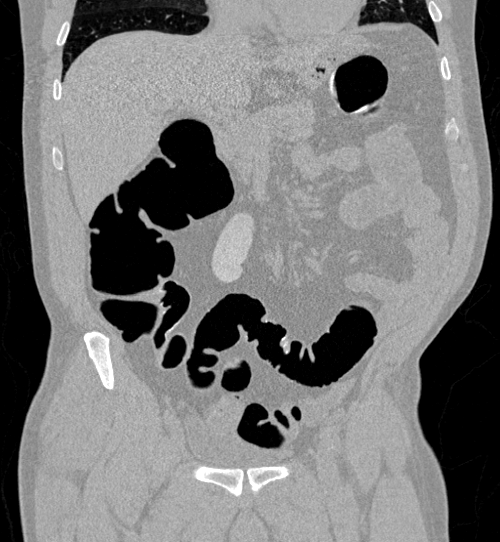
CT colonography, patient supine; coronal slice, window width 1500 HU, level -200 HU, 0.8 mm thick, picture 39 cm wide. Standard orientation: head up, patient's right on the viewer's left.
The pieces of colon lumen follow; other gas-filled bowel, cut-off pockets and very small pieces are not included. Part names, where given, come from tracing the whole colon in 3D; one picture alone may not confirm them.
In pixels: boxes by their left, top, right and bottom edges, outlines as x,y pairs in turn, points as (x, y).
4 separate pieces of colon lumen.
1. Stretch from the ascending colon to the cecum, on the patient's right: outline (187,119,209,129,215,156,231,181,231,200,198,218,186,212,188,223,173,230,153,222,139,207,137,216,145,227,161,235,155,242,166,241,172,247,170,274,164,277,158,273,154,286,133,293,116,294,94,288,91,234,98,235,100,230,89,223,96,209,112,195,114,209,121,214,121,184,144,171,154,159,162,159,175,168,176,164,162,152,159,141,169,126); 5.3 cm wide; no fluid.
2. Cecum, on the patient's right: (l=101, t=300, r=156, b=341); 2.6 cm wide; no fluid.
3. Sigmoid colon near the descending colon, across the midline: outline (229,294,258,300,264,310,260,322,285,330,278,342,284,355,299,342,300,361,306,349,315,362,312,345,351,306,367,310,376,331,349,369,320,386,280,372,281,365,262,358,258,339,248,340,238,323,233,344,202,348,216,361,197,368,213,374,210,383,199,386,187,364,197,328); 3.3 cm wide; gas-filled; some tagged residue lies along the wall.
4. Left colic (splenic) flexure, on the patient's left: (l=335, t=55, r=387, b=111); 3.6 cm wide; gas-filled; some tagged residue lies along the wall.